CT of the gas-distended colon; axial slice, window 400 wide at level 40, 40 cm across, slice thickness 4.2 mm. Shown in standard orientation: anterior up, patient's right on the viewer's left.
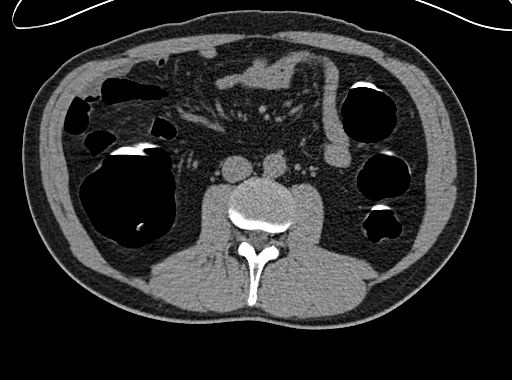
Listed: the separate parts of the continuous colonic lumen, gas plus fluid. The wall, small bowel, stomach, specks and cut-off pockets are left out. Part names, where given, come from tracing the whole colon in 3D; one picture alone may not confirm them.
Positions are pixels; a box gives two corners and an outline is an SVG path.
The fluid lies against the anterior wall of the bowel, so the patient is prone.
The slice lies about 7 cm above the top of the iliac crests. Colon lumen: 4 pieces.
1. Upper cecum or lowest ascending colon, on the patient's right: x1=81 y1=144 x2=173 y2=245; 5.3 cm wide; 5% of it is fluid, contrast-tagged, about 770 HU, up to 10 mm deep, fluid at x1=112 y1=144 x2=151 y2=156.
2. Transverse colon, on the patient's left: x1=343 y1=83 x2=394 y2=141; 3.2 cm wide; about 5% fluid, tagged (620 HU), up to 7 mm deep, fluid at x1=352 y1=83 x2=378 y2=91.
3. Transverse colon, on the patient's left: x1=358 y1=152 x2=408 y2=198; 2.8 cm wide; 5% of it is fluid, up to 6 mm deep, fluid at x1=383 y1=152 x2=393 y2=159.
4. Descending colon, on the patient's left: outline M377 205H383L387 207L386 212L400 227L399 233L395 236L383 235L377 240L373 239L374 235L369 230L366 222L373 211V207Z; 1.9 cm wide; 10% of it is fluid, contrast-tagged, about 740 HU, up to 5 mm deep, fluid at x1=373 y1=205 x2=387 y2=211.